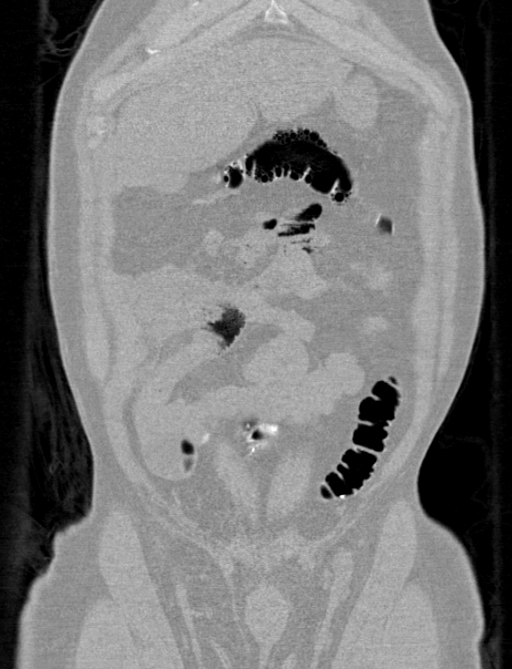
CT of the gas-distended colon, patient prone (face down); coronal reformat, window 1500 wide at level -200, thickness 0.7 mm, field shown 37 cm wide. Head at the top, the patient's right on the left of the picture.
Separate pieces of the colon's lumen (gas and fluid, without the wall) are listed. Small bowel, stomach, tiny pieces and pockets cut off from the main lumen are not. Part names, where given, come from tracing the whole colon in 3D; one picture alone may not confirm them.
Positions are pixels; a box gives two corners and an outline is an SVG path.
4 separate pieces of colon lumen.
1. Transverse colon, near the midline: x1=230 y1=167 x2=240 y2=186; 0.7 cm wide; gas only.
2. Transverse colon, on the patient's left: outline M306 130L315 133L325 144L322 149L339 158L345 169L350 187L340 201L335 198L343 190L338 177L323 192L306 181L309 172L292 177L289 163L285 175L283 166L279 175L278 165L273 166L266 181L256 178L255 158L249 170L246 166L247 158L263 145L281 142L276 134L302 133L299 136L309 140Z; 2.4 cm wide; a trace of fluid.
3. Sigmoid colon, on the patient's left: outline M348 450L355 453L363 451L371 454L375 457V461L371 465L372 470L368 472L369 475L361 481V485L352 487L351 493L337 495L332 490L326 477L333 473L340 480H344L343 474L337 467L341 465L345 469L348 470L350 468L342 460L343 455Z; 1.6 cm wide; filled with gas.
4. Sigmoid colon near the descending colon, on the patient's left: outline M380 381L394 389L396 404L393 406V418L386 419L387 424L382 426L386 432L385 437L381 439L382 449L375 450L355 443L353 438L359 424L367 426L374 424L369 420L359 418L360 404L367 398L375 401L381 399L373 393V388Z; 1.6 cm wide; no fluid.